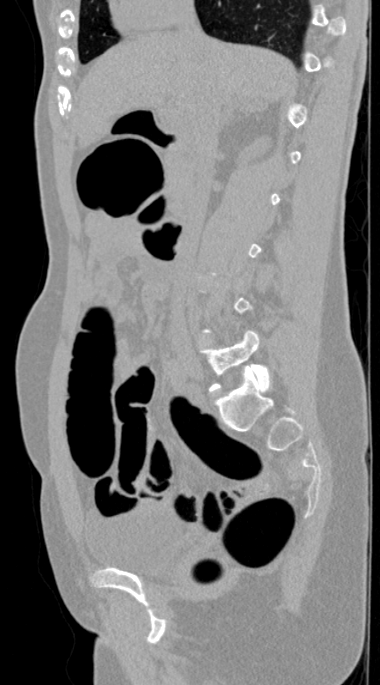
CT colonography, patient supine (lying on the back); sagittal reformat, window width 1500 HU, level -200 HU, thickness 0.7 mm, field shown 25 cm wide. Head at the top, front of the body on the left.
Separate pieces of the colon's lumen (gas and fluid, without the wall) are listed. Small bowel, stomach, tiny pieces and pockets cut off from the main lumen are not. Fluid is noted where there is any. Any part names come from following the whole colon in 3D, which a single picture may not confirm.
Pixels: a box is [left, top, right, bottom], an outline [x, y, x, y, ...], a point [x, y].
The plane lies 3 cm right of the midline. 6 separate pieces of colon lumen.
1. Transverse colon: [66, 308, 114, 477]; 3.1 cm wide.
2. Right colic (hepatic) flexure: [77, 139, 163, 216]; 4.6 cm wide.
3. Right colic (hepatic) flexure running into the ascending colon: outline [160, 196, 163, 199, 163, 210, 161, 216, 156, 221, 153, 222, 141, 222, 139, 219, 140, 213]; 1.1 cm wide.
4. Sigmoid colon: outline [175, 398, 185, 399, 198, 408, 200, 414, 212, 417, 223, 434, 254, 451, 260, 463, 257, 473, 247, 478, 231, 478, 214, 470, 200, 458, 182, 439, 172, 421, 171, 402]; 2.4 cm wide.
5. Rectum: [195, 560, 219, 581]; 1.3 cm wide.
6. Rectum near the sigmoid colon: [224, 498, 293, 567]; 3.7 cm wide.